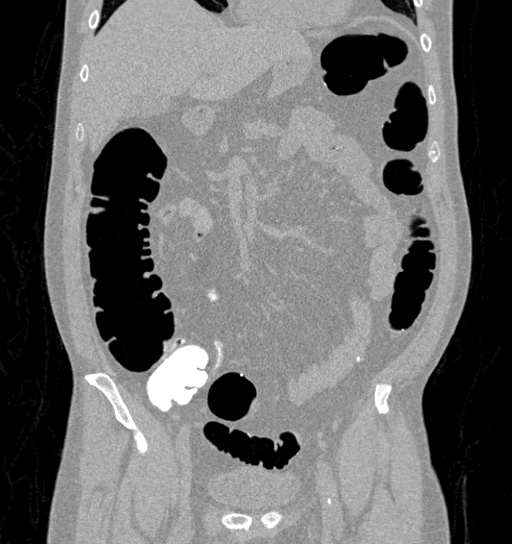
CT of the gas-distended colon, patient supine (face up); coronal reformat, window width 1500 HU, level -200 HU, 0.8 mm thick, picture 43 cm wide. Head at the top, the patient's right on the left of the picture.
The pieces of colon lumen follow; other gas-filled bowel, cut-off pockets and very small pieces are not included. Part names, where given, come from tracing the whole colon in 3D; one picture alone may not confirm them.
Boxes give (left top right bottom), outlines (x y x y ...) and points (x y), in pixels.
The open lumen of the colon shows in 9 places.
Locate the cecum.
On the patient's right, (147 346 207 409), 3.0 cm wide, fluid-filled, almost no gas, tagged bright, near 1130 HU.
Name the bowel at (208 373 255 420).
Sigmoid colon, 3.5 cm wide, gas only.
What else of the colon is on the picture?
Stretch from the hepatic flexure to the upper cecum or lowest ascending colon, on the patient's right, (87 129 173 371), 4.4 cm wide, no fluid.
Sigmoid colon, across the midline, outline (209 422 225 426 229 433 237 430 245 433 249 438 255 436 270 439 274 452 278 450 278 445 281 447 284 443 280 435 291 433 299 448 281 468 275 465 267 468 261 459 257 464 252 464 241 460 239 456 232 456 228 451 220 450 204 432), 2.1 cm wide, no fluid.
Splenic flexure running into the transverse colon, on the patient's left, (321 34 406 94), 4.2 cm wide, gas-filled, no fluid.
Descending colon, on the patient's left, (383 83 427 150), 3.0 cm wide, gas only.
Descending colon, on the patient's left, (384 160 422 194), 2.4 cm wide, gas-filled, no fluid.
Descending colon near the sigmoid colon, on the patient's left, outline (416 240 427 240 432 244 432 248 427 250 434 255 434 267 428 269 432 276 430 283 423 290 424 297 419 311 410 325 396 329 389 317 396 277 404 270 402 260), 2.5 cm wide, gas only.
Descending colon, on the patient's left, (412 219 428 236), 0.6 cm wide, gas only.